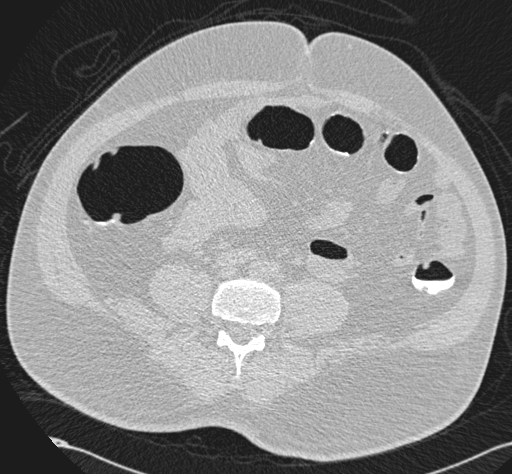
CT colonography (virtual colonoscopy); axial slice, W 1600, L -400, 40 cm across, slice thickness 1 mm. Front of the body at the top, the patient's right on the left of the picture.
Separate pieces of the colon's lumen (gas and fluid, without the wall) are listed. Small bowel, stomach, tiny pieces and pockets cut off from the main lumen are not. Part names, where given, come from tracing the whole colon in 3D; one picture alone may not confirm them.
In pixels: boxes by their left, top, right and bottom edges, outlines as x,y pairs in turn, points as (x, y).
Position: supine (lying on the back), as the fluid layers on the posterior side.
Height: at the iliac crests. 5 separate pieces of colon lumen.
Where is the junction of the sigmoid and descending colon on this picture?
On the patient's left, (l=414, t=261, r=453, b=293), 2.0 cm wide, about 50% fluid, contrast-tagged, about 950 HU, up to 14 mm deep, fluid at (l=414, t=276, r=453, b=293).
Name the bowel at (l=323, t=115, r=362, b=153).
Sigmoid colon, 2.6 cm wide, gas, with bright residue at its wall.
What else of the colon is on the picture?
Ascending colon, on the patient's right, (l=77, t=146, r=182, b=223), 5.4 cm wide, gas-filled; some tagged residue lies along the wall.
Sigmoid colon, on the patient's left, (l=248, t=106, r=313, b=149), 3.2 cm wide, no fluid.
Sigmoid colon, on the patient's left, (l=385, t=134, r=416, b=170), 2.3 cm wide, filled with gas.